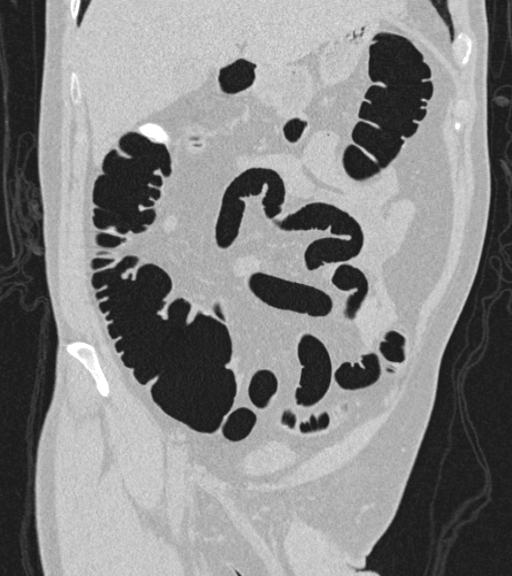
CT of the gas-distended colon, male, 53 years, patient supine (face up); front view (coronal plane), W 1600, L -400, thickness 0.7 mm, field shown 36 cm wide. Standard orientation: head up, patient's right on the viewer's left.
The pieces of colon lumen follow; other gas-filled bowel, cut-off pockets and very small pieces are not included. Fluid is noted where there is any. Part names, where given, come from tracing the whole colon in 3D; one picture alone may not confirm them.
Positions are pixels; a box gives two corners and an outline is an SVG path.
8 separate pieces of colon lumen.
| Part | Side | Place | Width | Content |
| --- | --- | --- | --- | --- |
| cecum near the ascending colon | on the patient's right | outline M126 256L136 260L121 272L122 279L131 275L135 281L146 264L168 276L170 289L155 313L162 320L182 299L189 305L186 325L201 314L227 331L230 355L223 366L233 375L235 392L212 431L165 412L151 391L159 375L141 383L135 369L125 365L124 351H117L122 336L110 335L114 320L100 307L109 297L96 296L108 285L95 288L92 281L96 272L113 269Z | 5.0 cm | gas |
| ascending colon | on the patient's right | x1=93 y1=133 x2=170 y2=232 | 3.2 cm | gas, with bright residue at its wall |
| ascending colon | on the patient's right | x1=93 y1=259 x2=112 y2=268 | 0.7 cm | gas |
| ascending colon | on the patient's right | x1=97 y1=233 x2=123 y2=246 | 0.8 cm | gas |
| sigmoid colon | on the patient's left | x1=283 y1=413 x2=294 y2=427 | 0.7 cm | gas |
| sigmoid colon | on the patient's left | x1=300 y1=413 x2=328 y2=431 | 0.7 cm | gas |
| left colic (splenic) flexure running into the transverse colon | on the patient's left | outline M377 34H394L409 41L429 69V77L420 81L430 82L432 90L428 99H419L426 103L419 107L425 113L420 120L411 121L417 124L411 135L399 137L403 142L394 157L371 175L355 178L344 166L349 146L378 162L352 137L359 122L381 128L359 116L362 103L372 102L365 97L370 87L387 86L379 79L373 81L369 74L370 46L378 42L374 39Z | 3.3 cm | gas |
| sigmoid colon near the descending colon | on the patient's left | x1=380 y1=331 x2=403 y2=361 | 1.3 cm | gas |